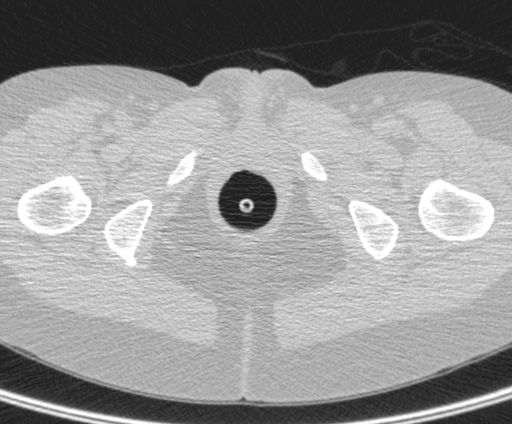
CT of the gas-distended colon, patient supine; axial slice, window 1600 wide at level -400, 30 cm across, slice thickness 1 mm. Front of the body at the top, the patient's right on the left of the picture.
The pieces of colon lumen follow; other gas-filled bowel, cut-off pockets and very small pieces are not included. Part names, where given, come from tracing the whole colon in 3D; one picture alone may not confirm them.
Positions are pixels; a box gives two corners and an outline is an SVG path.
The slice lies about 18 cm below the top of the iliac crests. The open lumen of the colon shows in one place.
| Part | Side | Place | Width | Content |
| --- | --- | --- | --- | --- |
| rectum | near the midline | x1=219 y1=171 x2=275 y2=228 | 3.0 cm | gas only |
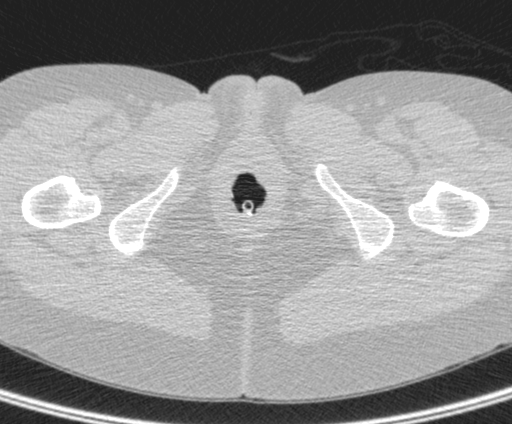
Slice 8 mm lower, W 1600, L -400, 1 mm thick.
One piece of colon lumen.
| Part | Side | Place | Width | Content |
| --- | --- | --- | --- | --- |
| rectum | near the midline | outline M243 174H248L252 176L255 180L254 182L258 184L257 186L264 191L262 197L263 200L255 207L252 199H243L240 204L236 203L233 199L235 197L233 190L237 189L233 187L236 184L239 176Z | 1.2 cm | gas only |